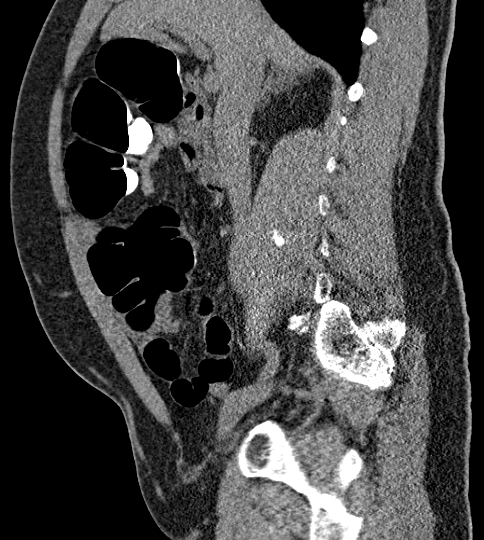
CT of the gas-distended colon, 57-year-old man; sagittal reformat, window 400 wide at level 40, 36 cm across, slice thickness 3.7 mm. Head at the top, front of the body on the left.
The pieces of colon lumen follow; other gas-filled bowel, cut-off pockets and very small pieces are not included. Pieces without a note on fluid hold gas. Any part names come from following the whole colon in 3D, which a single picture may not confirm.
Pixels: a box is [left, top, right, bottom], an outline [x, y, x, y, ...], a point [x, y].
The fluid lies against the posterior wall of the bowel, so the patient is supine (lying on the back).
The plane lies 4 cm right of the midline. Colon lumen: 4 pieces.
1. Loop of colon: [65, 142, 137, 215]; 3.5 cm wide; 5% of it is fluid, contrast-tagged, about 1100 HU, up to 11 mm deep, fluid at [123, 169, 137, 194].
2. Loop of colon: outline [96, 85, 109, 88, 128, 108, 132, 120, 144, 120, 148, 124, 151, 140, 144, 150, 127, 152, 105, 146, 89, 138, 92, 133, 84, 127, 79, 133, 73, 121, 76, 100, 85, 89]; 3.4 cm wide; fluid fills about 20%, tagged (1060 HU), up to 20 mm deep, fluid at [125, 113, 151, 151].
3. Loop of colon: outline [155, 208, 171, 211, 177, 223, 156, 223, 153, 228, 176, 231, 166, 242, 186, 241, 192, 262, 179, 273, 184, 279, 180, 288, 160, 287, 155, 292, 146, 325, 137, 327, 128, 316, 145, 305, 148, 297, 143, 296, 123, 310, 115, 305, 114, 297, 142, 277, 132, 276, 114, 292, 105, 293, 88, 255, 96, 245, 123, 248, 123, 238, 100, 238, 108, 231, 129, 233, 148, 210]; 3.4 cm wide.
4. Loop of colon: [97, 40, 180, 120]; 3.8 cm wide; a trace of fluid.